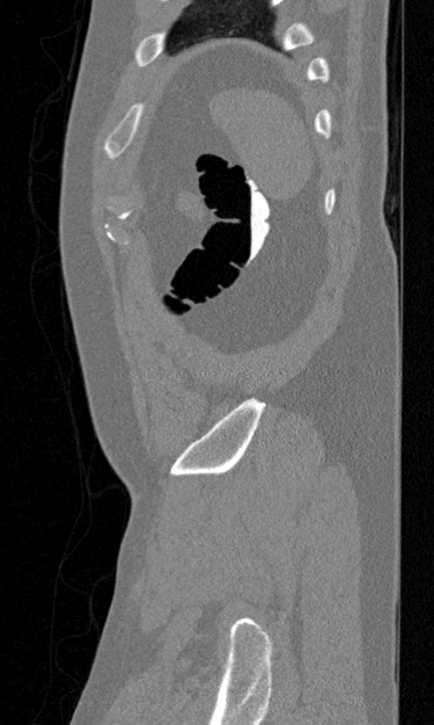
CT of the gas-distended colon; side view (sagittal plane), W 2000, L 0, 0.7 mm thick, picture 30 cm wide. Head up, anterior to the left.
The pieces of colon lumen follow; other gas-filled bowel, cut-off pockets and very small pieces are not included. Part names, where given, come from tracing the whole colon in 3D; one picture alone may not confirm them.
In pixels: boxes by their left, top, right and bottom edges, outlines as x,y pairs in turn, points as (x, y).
Position: supine (face up), as the fluid layers on the back side.
The plane lies 13 cm left of the midline. Colon lumen: one piece.
1. Descending colon: outline (203,154,220,158,227,168,242,168,243,175,254,182,268,205,265,221,269,228,252,259,239,265,228,262,238,270,229,286,218,283,217,294,205,295,203,302,180,298,189,308,176,312,164,298,179,297,171,291,175,289,171,283,187,256,194,249,204,250,202,241,216,223,242,221,238,217,220,217,215,214,216,207,208,207,199,180,206,171,198,171,196,165); 3.0 cm wide; about 15% fluid, tagged bright, near 1000 HU, up to 18 mm deep, fluid at (l=244, t=179, r=269, b=260).